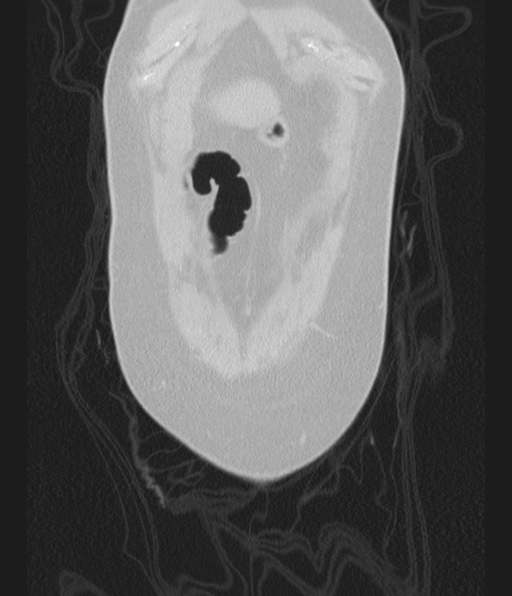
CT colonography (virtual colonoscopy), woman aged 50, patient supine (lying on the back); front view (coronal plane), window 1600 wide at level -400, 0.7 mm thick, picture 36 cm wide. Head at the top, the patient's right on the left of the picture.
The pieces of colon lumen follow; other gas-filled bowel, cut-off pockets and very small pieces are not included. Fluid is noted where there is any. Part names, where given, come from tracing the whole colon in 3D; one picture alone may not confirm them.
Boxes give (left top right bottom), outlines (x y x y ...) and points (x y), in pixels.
Colon lumen: one piece.
| Part | Side | Place | Width |
| --- | --- | --- | --- |
| transverse colon running into the right colic (hepatic) flexure | near the midline | outline (214 152 228 155 237 164 238 172 235 176 241 177 245 182 250 202 242 210 244 216 240 228 226 234 225 244 220 248 210 225 220 185 210 176 209 191 201 193 194 187 192 173 200 156) | 2.2 cm |